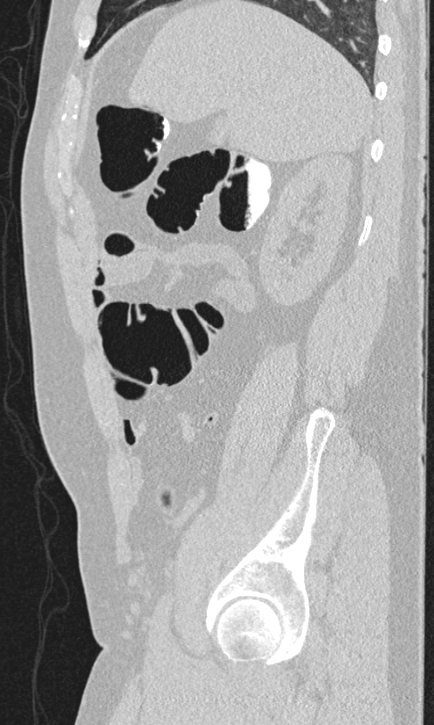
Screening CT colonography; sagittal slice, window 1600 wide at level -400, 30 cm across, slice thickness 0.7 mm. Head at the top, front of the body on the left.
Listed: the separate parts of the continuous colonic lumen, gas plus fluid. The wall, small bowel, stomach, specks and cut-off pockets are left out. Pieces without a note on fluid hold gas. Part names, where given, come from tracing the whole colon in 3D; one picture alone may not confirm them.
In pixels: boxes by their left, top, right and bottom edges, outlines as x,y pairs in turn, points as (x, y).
Patient supine: fluid settles along the posterior wall.
The plane lies 7 cm right of the midline. The open lumen of the colon shows in 7 places.
| Part | Place | Width | Content |
| --- | --- | --- | --- |
| transverse colon | (l=97, t=106, r=169, b=190) | 3.4 cm | a little fluid, tagged (850 HU), up to 6 mm deep, fluid at (l=161, t=118, r=169, b=138) |
| cecum near the ascending colon | (l=99, t=302, r=190, b=385) | 3.4 cm | gas |
| cecum | (l=116, t=378, r=144, b=398) | 1.1 cm | gas |
| transverse colon running into the hepatic flexure | outline (216,150,228,152,227,170,210,192,202,195,198,208,194,210,193,223,185,230,178,225,177,232,162,229,147,210,150,196,156,200,159,196,154,189,163,195,166,192,158,183,160,175,170,170,172,161,206,151,213,157) | 2.9 cm | gas |
| ascending colon | outline (183,309,189,310,194,314,206,334,207,347,201,354,198,353,191,337,191,334,183,323,177,311) | 1.0 cm | gas |
| ascending colon | outline (199,303,206,303,220,314,222,318,221,326,215,327,200,315,195,306) | 1.0 cm | gas |
| hepatic flexure | (l=220, t=157, r=270, b=230) | 2.9 cm | 50% of it is fluid, tagged (580 HU), up to 19 mm deep, fluid at (l=243, t=160, r=270, b=229) |